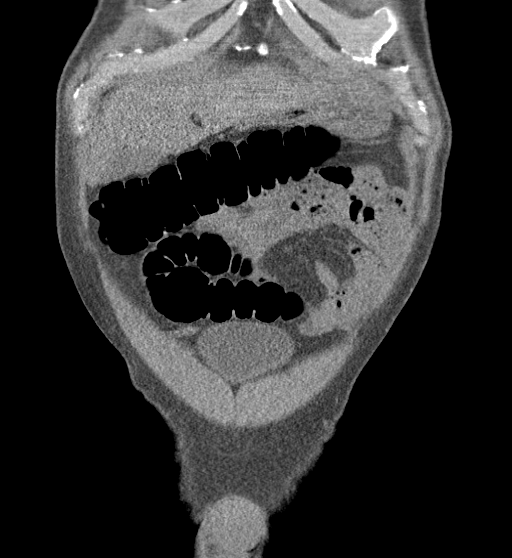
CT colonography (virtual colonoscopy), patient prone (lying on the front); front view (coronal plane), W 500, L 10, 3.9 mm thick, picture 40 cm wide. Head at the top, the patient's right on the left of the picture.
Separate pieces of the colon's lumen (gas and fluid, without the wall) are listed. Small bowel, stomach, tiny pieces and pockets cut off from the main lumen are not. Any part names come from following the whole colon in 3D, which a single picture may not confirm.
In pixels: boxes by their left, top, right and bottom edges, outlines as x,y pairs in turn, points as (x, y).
The open lumen of the colon shows in 4 places.
Transverse colon, across the midline, at outline (299,128,306,140,312,128,329,141,326,154,305,171,284,180,275,175,272,186,260,182,256,194,246,183,245,199,229,204,217,196,210,212,201,213,193,202,196,218,178,228,158,224,160,236,150,240,145,234,146,244,133,251,116,251,91,212,96,202,102,212,108,208,100,196,111,184,120,183,125,192,137,179,142,188,144,179,150,185,150,177,167,167,181,182,183,155,198,152,207,165,212,146,229,143,241,163,238,146,249,145,251,134,277,131,285,148,285,135): 3.8 cm wide, gas-filled, no fluid. Sigmoid colon, on the patient's right, at (l=145, t=254, r=172, b=273): 1.2 cm wide, gas only. Sigmoid colon, across the midline, at outline (184,268,192,268,207,278,208,288,211,285,216,288,221,280,229,282,234,290,244,281,257,290,267,284,276,285,285,296,292,295,298,300,298,310,290,316,279,312,274,318,264,320,256,315,254,305,249,316,239,316,233,305,229,316,220,320,212,318,210,310,189,320,174,319,158,308,148,280,161,275,166,278): 3.8 cm wide, gas-filled, no fluid. Sigmoid colon, on the patient's right, at outline (188,235,194,238,197,243,204,237,218,239,228,250,227,266,217,271,208,270,198,262,199,256,196,252,190,259,186,250,182,252,184,262,177,263,163,252,159,246,165,240,175,238,181,241,183,237): 2.3 cm wide, no fluid.